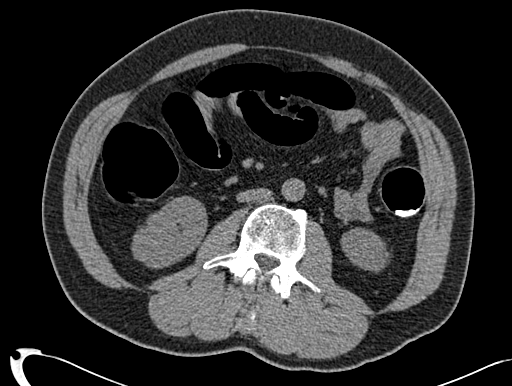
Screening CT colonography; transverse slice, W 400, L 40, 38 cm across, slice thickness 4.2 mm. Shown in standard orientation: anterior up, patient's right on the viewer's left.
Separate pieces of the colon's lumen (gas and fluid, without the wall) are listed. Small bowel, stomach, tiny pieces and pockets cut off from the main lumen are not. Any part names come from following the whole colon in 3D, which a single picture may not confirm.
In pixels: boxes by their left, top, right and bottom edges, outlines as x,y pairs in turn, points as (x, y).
Position: supine, as the fluid layers on the posterior side.
Level: about 6 cm above the top of the iliac crests. The open lumen of the colon shows in 2 places.
1. Ascending colon, on the patient's right: (l=104, t=125, r=176, b=198); 4.0 cm wide; filled with gas.
2. Descending colon, on the patient's left: (l=383, t=169, r=422, b=216); 2.9 cm wide; 10% of it is fluid, tagged (410 HU), up to 7 mm deep, fluid at (l=393, t=208, r=418, b=216).